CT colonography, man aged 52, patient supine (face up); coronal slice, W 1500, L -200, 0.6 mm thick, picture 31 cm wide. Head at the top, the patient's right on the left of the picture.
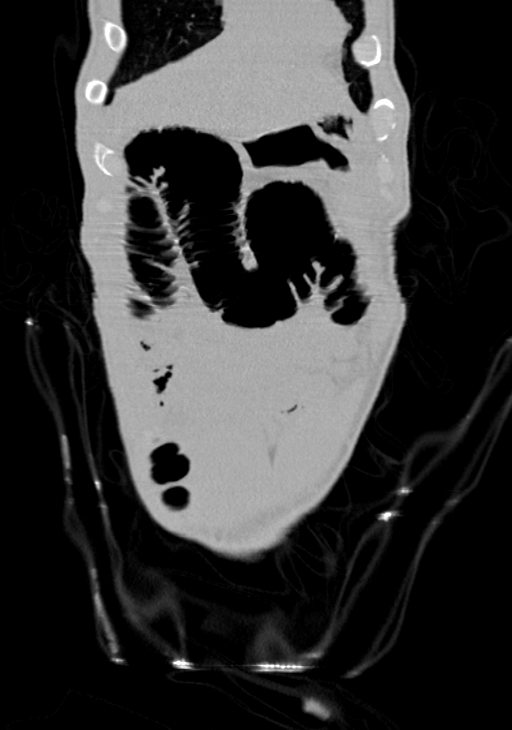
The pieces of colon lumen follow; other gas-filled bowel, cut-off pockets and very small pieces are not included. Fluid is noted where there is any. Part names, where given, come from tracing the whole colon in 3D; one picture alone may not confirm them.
Positions are pixels; a box gives two corners and an outline is an SVG path.
6 separate pieces of colon lumen.
1. Transverse colon running into the right colic (hepatic) flexure, across the midline: outline M176 128L210 134L237 155L239 193L224 209L236 218L224 225L233 227L227 234L235 237L230 243L238 246L234 251L246 271L259 266L245 227L252 194L276 181L311 190L333 241L348 244L354 257L350 290L366 302L357 320H334L348 296L331 305L325 300L344 276L336 274L321 286L326 267L313 257V282L302 274L309 287L305 298L286 279L295 301L288 317L243 326L224 320L225 307H209L191 273L200 261H187L204 250L186 257L183 249H191L193 241L180 240L194 233L187 228L178 234L190 223L189 218L180 222L192 202L185 198L178 217L171 218L169 201L162 197L169 184L157 185L166 168L152 167L150 181L132 175L125 153L141 133Z; 4.8 cm wide.
2. Ascending colon, on the patient's right: outline M130 231L164 233L163 238L155 240L153 243L165 246L170 245L169 248L160 252L162 257L173 258L169 262V265H166L161 261L154 260L155 255L152 253H146L136 249L135 245L128 241L133 239L129 234Z; 1.2 cm wide.
3. Ascending colon near the right colic (hepatic) flexure, on the patient's right: x1=129 y1=197 x2=160 y2=228; 1.5 cm wide.
4. Ascending colon, on the patient's right: outline M130 254H140L141 256L151 257H145L142 259V261L163 271L161 274L164 277L158 278L163 282H169L162 291L168 293V295L161 296L160 298L159 296L149 294L148 291H151L152 289L144 286L143 283L138 281L135 277L136 272L132 268V263L129 258Z; 1.2 cm wide.
5. Cecum, on the patient's right: x1=152 y1=443 x2=188 y2=483; 1.7 cm wide.
6. Cecum, on the patient's right: x1=164 y1=488 x2=187 y2=506; 1.1 cm wide.